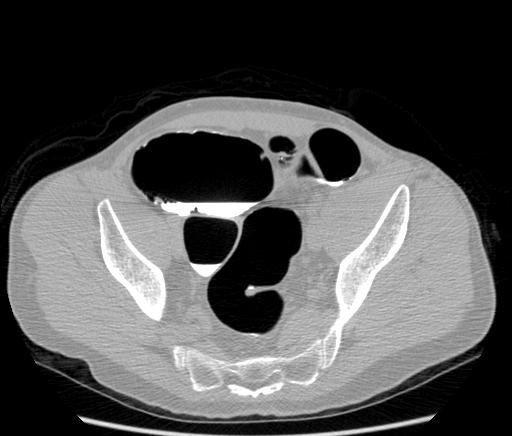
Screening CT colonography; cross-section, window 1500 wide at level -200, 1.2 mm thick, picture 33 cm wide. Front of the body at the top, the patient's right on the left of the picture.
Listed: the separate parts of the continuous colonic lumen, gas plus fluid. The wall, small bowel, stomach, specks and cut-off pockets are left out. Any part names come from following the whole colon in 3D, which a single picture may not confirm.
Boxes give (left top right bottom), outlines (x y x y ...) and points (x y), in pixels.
The fluid lies against the back wall of the bowel, so the patient is supine (lying on the back).
Height: about 9 cm below the top of the iliac crests. The open lumen of the colon shows in 4 places.
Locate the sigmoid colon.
On the patient's right, (184 217 236 275), 2.9 cm wide, about 10% fluid, tagged bright, near 1190 HU, up to 10 mm deep, fluid at (190 261 219 275); near the midline, outline (266 207 295 215 300 226 299 247 289 257 286 271 277 282 249 283 243 290 249 298 275 291 281 300 275 322 263 332 241 331 218 317 208 299 209 283 238 247 246 218), 3.6 cm wide, gas, with bright residue at its wall; on the patient's left, (310 129 359 185), 2.7 cm wide, about 5% fluid, tagged bright, near 750 HU, up to 5 mm deep, fluid at (316 178 344 185).
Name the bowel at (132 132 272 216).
Cecum, 5.0 cm wide, fluid fills about 10%, tagged (1370 HU), fluid at (156 196 255 216).